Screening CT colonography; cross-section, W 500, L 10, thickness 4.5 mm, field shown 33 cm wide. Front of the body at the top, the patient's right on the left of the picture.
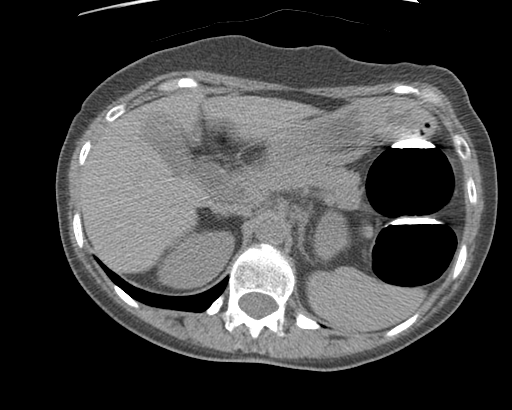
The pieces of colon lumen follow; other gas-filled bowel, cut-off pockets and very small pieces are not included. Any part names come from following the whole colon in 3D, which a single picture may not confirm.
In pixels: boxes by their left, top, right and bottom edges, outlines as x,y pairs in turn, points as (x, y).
Patient prone (face down): fluid settles along the anterior wall.
Height: about 12 cm above the top of the iliac crests. The open lumen of the colon shows in 2 places.
1. Colonic loop, on the patient's left: (l=367, t=139, r=452, b=215); 4.5 cm wide; fluid fills about 5%, contrast-tagged, about 2200 HU, up to 8 mm deep, fluid at (l=391, t=139, r=434, b=150).
2. Colonic loop, on the patient's left: (l=374, t=219, r=455, b=285); 4.2 cm wide; fluid fills about 5%, contrast-tagged, about 1310 HU, up to 5 mm deep, fluid at (l=391, t=219, r=441, b=226).
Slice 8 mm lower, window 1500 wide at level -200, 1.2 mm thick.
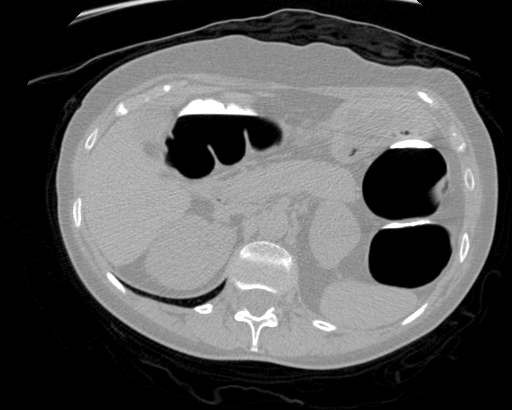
3 separate pieces of colon lumen.
1. Colonic loop, on the patient's right: outline (194,100,214,100,257,113,257,118,276,127,278,140,258,148,251,143,245,127,244,152,237,161,221,162,208,143,212,168,203,176,188,177,167,159,166,141,174,139,180,112); 2.9 cm wide; about 15% fluid, tagged bright, near 900 HU, up to 12 mm deep, fluid at (l=179, t=100, r=258, b=117).
2. Colonic loop, on the patient's left: (l=363, t=140, r=445, b=219); 4.2 cm wide; about 5% fluid, contrast-tagged, about 2100 HU, up to 6 mm deep, fluid at (l=390, t=140, r=432, b=149).
3. Colonic loop, on the patient's left: (l=369, t=220, r=450, b=287); 4.1 cm wide; 5% of it is fluid, contrast-tagged, about 870 HU, up to 6 mm deep, fluid at (l=385, t=220, r=431, b=229).
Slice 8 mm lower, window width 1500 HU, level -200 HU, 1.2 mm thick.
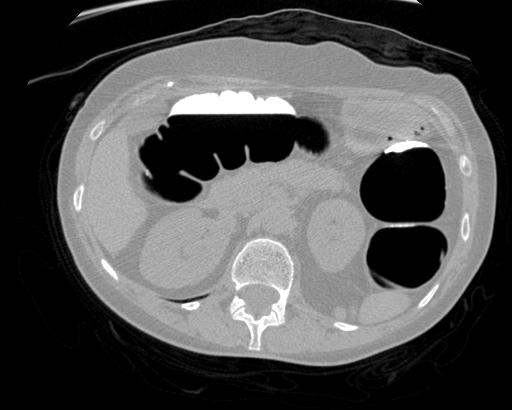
3 separate pieces of colon lumen.
1. Colonic loop, across the midline: outline (223,91,284,100,296,119,306,118,320,125,326,143,322,149,313,151,294,140,289,153,275,161,253,161,246,143,243,163,230,169,213,152,218,169,211,178,201,179,184,169,177,172,199,184,200,190,193,197,176,201,162,196,146,180,152,180,153,175,142,160,140,149,152,135,163,139,159,128,170,126,168,119,177,102,196,94); 3.9 cm wide; fluid fills about 20%, tagged bright, near 920 HU, up to 17 mm deep, fluid at (l=170, t=91, r=295, b=116).
2. Colonic loop, on the patient's left: (l=360, t=141, r=444, b=221); 4.8 cm wide; 5% of it is fluid, contrast-tagged, about 2200 HU, up to 10 mm deep, fluid at (l=384, t=141, r=428, b=155).
3. Colonic loop, on the patient's left: (l=367, t=224, r=446, b=287); 3.8 cm wide; gas-filled, no fluid.